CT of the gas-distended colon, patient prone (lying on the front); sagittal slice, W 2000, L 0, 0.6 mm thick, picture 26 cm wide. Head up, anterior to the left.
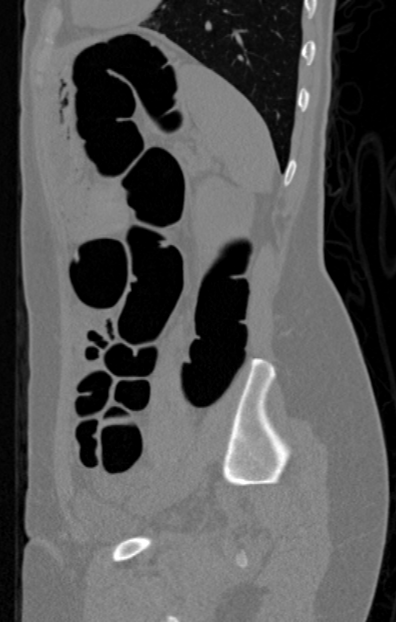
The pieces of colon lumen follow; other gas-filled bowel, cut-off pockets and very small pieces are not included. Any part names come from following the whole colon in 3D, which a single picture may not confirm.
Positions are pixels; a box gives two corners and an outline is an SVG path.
The plane lies 7 cm left of the midline. 7 separate pieces of colon lumen.
| Part | Place | Width | Content |
| --- | --- | --- | --- |
| transverse colon | x1=70 y1=239 x2=126 y2=308 | 3.4 cm | no fluid |
| stretch from the descending colon to the transverse colon | outline M125 34L146 40L165 57L160 67L171 68L175 91L171 96L173 103L161 115L176 112L180 122L173 129L163 128L148 112L134 85L122 73L108 67L105 72L124 82L134 101L129 117L114 120L131 121L140 135L142 148L120 173L103 174L89 157L87 141L77 128L74 65L82 51Z | 3.1 cm | filled with gas |
| sigmoid colon | x1=102 y1=425 x2=141 y2=472 | 2.5 cm | gas-filled, no fluid |
| sigmoid colon | x1=105 y1=406 x2=125 y2=416 | 0.5 cm | gas-filled, no fluid |
| sigmoid colon | x1=118 y1=226 x2=182 y2=343 | 2.9 cm | gas only |
| sigmoid colon | x1=122 y1=147 x2=183 y2=225 | 3.6 cm | filled with gas |
| descending colon near the sigmoid colon | outline M238 242L249 245L246 264L243 272L228 277L247 282L244 319L237 321L246 330L244 356L221 395L210 404L195 405L185 393L182 372L184 363L192 362L191 344L201 339L195 320L199 292L205 276L225 250Z | 3.1 cm | gas only |